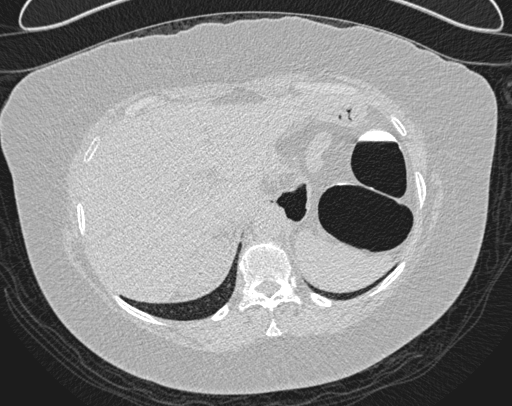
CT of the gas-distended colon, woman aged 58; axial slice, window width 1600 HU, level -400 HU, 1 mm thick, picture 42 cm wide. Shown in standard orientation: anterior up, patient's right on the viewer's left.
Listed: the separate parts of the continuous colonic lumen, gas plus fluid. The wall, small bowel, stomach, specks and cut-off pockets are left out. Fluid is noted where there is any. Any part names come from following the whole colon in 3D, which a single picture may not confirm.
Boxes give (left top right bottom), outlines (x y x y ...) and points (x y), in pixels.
Position: prone (lying on the front), as the fluid layers on the anterior side.
Height: about 17 cm above the iliac crests. 2 separate pieces of colon lumen.
Colonic loop, on the patient's left, at (318 186 412 251): 4.7 cm wide. Colonic loop, on the patient's left, at (351 131 405 196): 4.1 cm wide, about 15% fluid, contrast-tagged, about 1020 HU, up to 11 mm deep, fluid at (359 131 395 143).
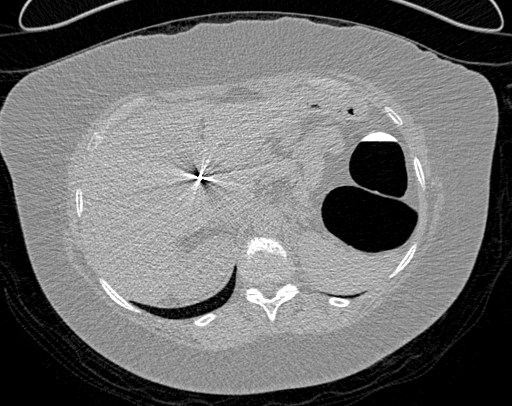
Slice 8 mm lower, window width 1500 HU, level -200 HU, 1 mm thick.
The open lumen of the colon shows in 2 places.
Colonic loop, on the patient's left, at (322 186 417 251): 4.7 cm wide. Colonic loop, on the patient's left, at (350 132 406 196): 4.3 cm wide, about 10% fluid, tagged (1060 HU), up to 9 mm deep, fluid at (362 132 396 142).
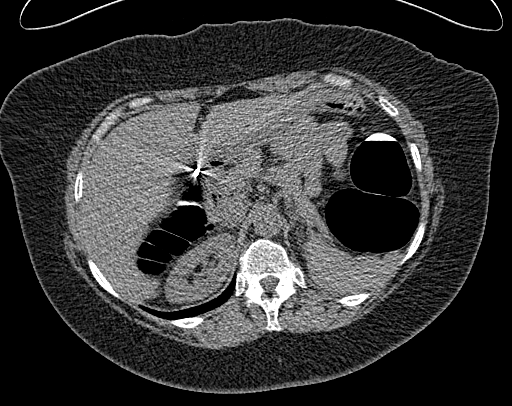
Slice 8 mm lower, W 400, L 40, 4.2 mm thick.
The open lumen of the colon shows in 6 places.
Colonic loop, on the patient's right, at (142 261 160 269): 0.6 cm wide. Colonic loop, on the patient's right, at outline (146 245 150 245 166 253 168 258 161 260 146 256 144 254 144 248 146 247): 1.0 cm wide. Colonic loop, on the patient's right, at outline (158 231 179 238 185 241 187 244 179 253 172 253 160 245 150 241 152 236): 1.3 cm wide. Colonic loop, on the patient's right, at outline (192 209 198 209 204 218 202 222 198 223 203 227 203 231 194 238 188 239 167 229 164 226 171 220 177 219 180 216 178 214 186 211 192 211): 1.9 cm wide. Colonic loop, on the patient's left, at (326 190 417 251): 4.4 cm wide. Colonic loop, on the patient's left, at (351 134 410 195): 4.2 cm wide, fluid fills about 5%, tagged (1020 HU), up to 7 mm deep, fluid at (366 134 395 142).